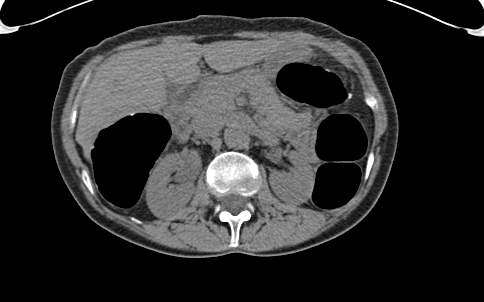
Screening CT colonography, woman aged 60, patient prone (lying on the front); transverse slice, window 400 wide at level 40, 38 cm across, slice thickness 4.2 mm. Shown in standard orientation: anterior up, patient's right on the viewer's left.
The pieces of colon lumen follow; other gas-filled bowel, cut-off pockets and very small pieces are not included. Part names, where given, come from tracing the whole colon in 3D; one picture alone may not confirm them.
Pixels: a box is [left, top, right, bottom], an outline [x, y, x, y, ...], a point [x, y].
Level: about 10 cm above the top of the iliac crests. Colon lumen: 4 pieces.
1. Right colic (hepatic) flexure, on the patient's right: [93, 115, 168, 205]; 4.6 cm wide; filled with gas.
2. Transverse colon, on the patient's left: [278, 65, 340, 105]; 2.7 cm wide; gas-filled, no fluid.
3. Descending colon near the left colic (splenic) flexure, on the patient's left: [313, 164, 359, 207]; 3.1 cm wide; gas-filled, no fluid.
4. Transverse colon near the left colic (splenic) flexure, on the patient's left: [317, 115, 365, 159]; 3.5 cm wide; gas-filled, no fluid.